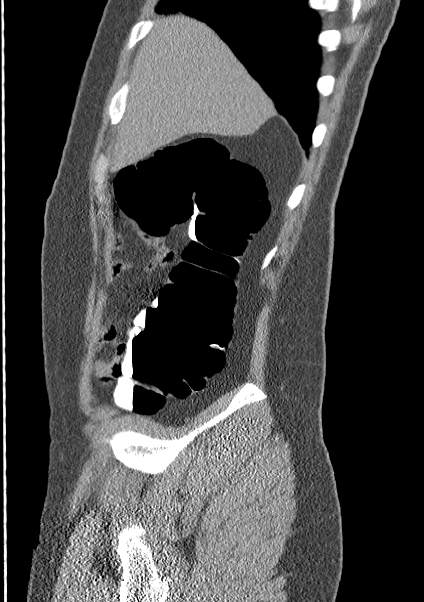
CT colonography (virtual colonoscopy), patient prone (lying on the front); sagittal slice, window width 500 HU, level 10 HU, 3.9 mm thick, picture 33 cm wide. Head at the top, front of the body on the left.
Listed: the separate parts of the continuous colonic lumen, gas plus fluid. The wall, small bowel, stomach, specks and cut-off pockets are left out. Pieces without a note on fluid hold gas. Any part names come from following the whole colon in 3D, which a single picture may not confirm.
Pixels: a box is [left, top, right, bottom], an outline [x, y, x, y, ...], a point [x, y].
The plane lies 10 cm right of the midline. 3 separate pieces of colon lumen.
| Part | Place | Width | Content |
| --- | --- | --- | --- |
| stretch from the ascending colon to the cecum | outline [181, 263, 215, 274, 235, 288, 226, 345, 208, 344, 210, 349, 222, 353, 221, 366, 210, 375, 195, 372, 204, 381, 199, 389, 182, 377, 180, 381, 190, 391, 179, 395, 165, 391, 145, 377, 135, 376, 134, 387, 158, 394, 163, 403, 153, 412, 127, 409, 116, 402, 114, 393, 118, 385, 126, 384, 121, 379, 122, 364, 132, 331, 146, 330, 136, 324, 136, 319, 143, 311, 158, 307, 154, 302, 166, 286, 177, 285, 170, 273] | 5.3 cm | 10% of it is fluid, contrast-tagged, about 720 HU, fluid at [154, 299, 159, 306], [136, 311, 146, 328] and outline [132, 331, 139, 331, 139, 333, 138, 335, 134, 336, 135, 337, 132, 341, 132, 361, 134, 371, 132, 376, 133, 386, 136, 387, 133, 392, 134, 409, 130, 410, 116, 402, 114, 393, 118, 385, 126, 384, 126, 381, 121, 379, 123, 375, 122, 364, 127, 353, 128, 341, 131, 337] |
| hepatic flexure running into the ascending colon | outline [200, 139, 212, 140, 224, 148, 228, 163, 234, 161, 255, 170, 266, 189, 265, 197, 260, 196, 257, 202, 268, 203, 267, 216, 256, 230, 247, 232, 238, 254, 205, 243, 221, 240, 221, 235, 192, 239, 191, 214, 181, 221, 171, 215, 172, 224, 157, 219, 166, 230, 158, 234, 149, 232, 123, 210, 116, 198, 115, 179, 122, 170, 132, 167, 137, 173, 137, 164, 154, 160, 157, 152] | 5.8 cm | a little fluid, tagged bright, near 1400 HU, up to 7 mm deep, fluid at [189, 214, 197, 240] |
| ascending colon | outline [193, 243, 208, 251, 233, 259, 236, 263, 234, 271, 226, 272, 185, 259, 183, 254, 185, 250] | 1.4 cm | gas |